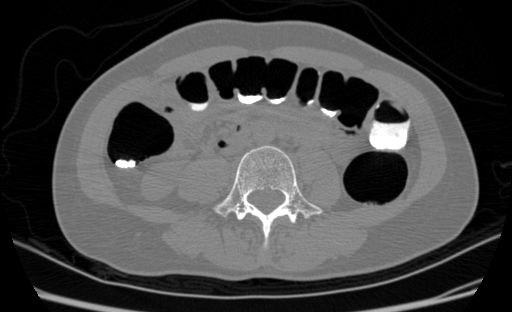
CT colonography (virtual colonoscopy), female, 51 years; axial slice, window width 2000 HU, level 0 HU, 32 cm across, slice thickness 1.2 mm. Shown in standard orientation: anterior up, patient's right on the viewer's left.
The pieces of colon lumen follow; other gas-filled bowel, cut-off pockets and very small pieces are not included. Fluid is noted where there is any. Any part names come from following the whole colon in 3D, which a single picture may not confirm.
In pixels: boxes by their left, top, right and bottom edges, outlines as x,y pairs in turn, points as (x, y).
Patient supine (face up): fluid settles along the back wall.
Height: about 2 cm above the iliac crests. Colon lumen: 7 pieces.
1. Ascending colon, on the patient's right: (l=108, t=103, r=172, b=167); 3.2 cm wide; fluid fills about 5%, contrast-tagged, about 2180 HU, up to 7 mm deep, fluid at (l=115, t=157, r=135, b=167).
2. Transverse colon, on the patient's right: (l=176, t=73, r=207, b=110); 1.6 cm wide; fluid fills about 15%, contrast-tagged, about 890 HU, up to 6 mm deep, fluid at (l=187, t=101, r=207, b=110).
3. Transverse colon, near the midline: (l=209, t=57, r=296, b=103); 2.0 cm wide; about 10% fluid, contrast-tagged, about 2230 HU, up to 8 mm deep, fluid at (l=240, t=92, r=262, b=103) and (l=267, t=96, r=284, b=103).
4. Transverse colon, on the patient's left: (l=297, t=68, r=317, b=102); 1.1 cm wide.
5. Transverse colon, on the patient's left: outline (330,71,339,73,344,83,350,78,357,78,377,90,377,97,366,110,360,126,356,124,348,126,340,121,338,117,342,111,339,108,331,117,322,111,323,105,319,97,323,76); 2.2 cm wide; 5% of it is fluid, contrast-tagged, about 1370 HU, up to 8 mm deep, fluid at (l=322, t=106, r=336, b=117).
6. Descending colon, on the patient's left: (l=344, t=152, r=406, b=203); 3.0 cm wide.
7. Transverse colon, on the patient's left: (l=375, t=102, r=408, b=150); 2.1 cm wide; about 70% fluid, contrast-tagged, about 1650 HU, up to 21 mm deep, fluid at (l=375, t=118, r=408, b=150).